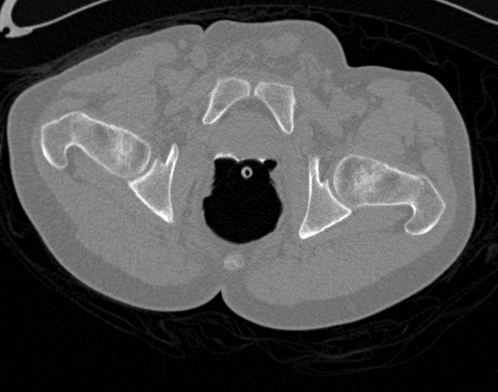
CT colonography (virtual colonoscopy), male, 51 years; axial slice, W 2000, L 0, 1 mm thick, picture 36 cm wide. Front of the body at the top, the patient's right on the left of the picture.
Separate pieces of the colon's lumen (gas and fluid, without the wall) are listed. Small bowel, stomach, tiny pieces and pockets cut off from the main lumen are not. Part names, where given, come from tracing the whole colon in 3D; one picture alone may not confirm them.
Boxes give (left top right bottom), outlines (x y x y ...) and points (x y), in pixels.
The fluid lies against the anterior wall of the bowel, so the patient is prone.
Level: about 17 cm below the iliac crests. The open lumen of the colon shows in one place.
1. Rectum, near the midline: (203 153 280 242); 5.0 cm wide; under 5% fluid, tagged bright, near 470 HU, up to 7 mm deep, fluid at (214 153 241 161).